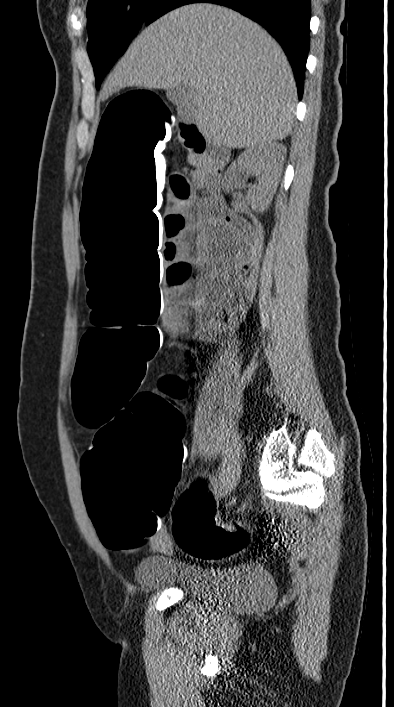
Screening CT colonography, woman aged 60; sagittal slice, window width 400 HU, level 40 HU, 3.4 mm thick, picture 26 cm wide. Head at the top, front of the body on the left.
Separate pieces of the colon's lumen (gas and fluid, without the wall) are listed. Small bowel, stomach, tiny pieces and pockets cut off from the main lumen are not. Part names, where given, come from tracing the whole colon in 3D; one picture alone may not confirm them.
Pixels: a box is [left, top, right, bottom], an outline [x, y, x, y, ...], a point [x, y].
The fluid lies against the posterior wall of the bowel, so the patient is supine (face up).
The plane lies 5 cm right of the midline. The open lumen of the colon shows in 4 places.
Transverse colon running into the right colic (hepatic) flexure at [72, 92, 170, 425]: 5.1 cm wide, under 5% fluid, tagged (1410 HU), fluid at [151, 125, 170, 208] and [158, 226, 162, 242]. Stretch from the ascending colon to the cecum at [82, 393, 186, 548]: 5.9 cm wide, gas-filled; some tagged residue lies along the wall. Ascending colon at [161, 377, 183, 395]: 1.0 cm wide, gas-filled, no fluid. Sigmoid colon at outline [192, 490, 212, 502, 211, 516, 215, 527, 221, 527, 226, 533, 243, 533, 244, 541, 240, 547, 226, 554, 205, 557, 193, 554, 178, 543, 174, 533, 174, 509, 183, 496]: 2.7 cm wide, filled with gas.